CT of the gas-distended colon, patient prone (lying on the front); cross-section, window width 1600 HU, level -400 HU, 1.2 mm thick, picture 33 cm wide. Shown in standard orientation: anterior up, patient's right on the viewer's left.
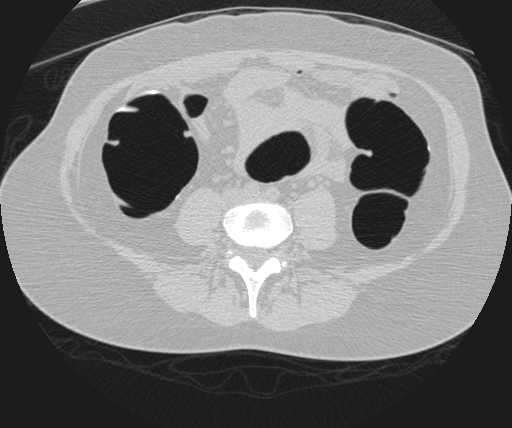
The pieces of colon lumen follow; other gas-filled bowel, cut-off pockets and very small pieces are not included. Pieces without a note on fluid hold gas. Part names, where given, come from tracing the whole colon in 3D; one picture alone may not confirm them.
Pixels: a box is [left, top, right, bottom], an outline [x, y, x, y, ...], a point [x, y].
Level: at the iliac crests. Colon lumen: 4 pieces.
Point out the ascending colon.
On the patient's right, [102, 90, 197, 217], 5.0 cm wide, a little fluid, tagged (280 HU), up to 4 mm deep, fluid at [144, 90, 158, 95].
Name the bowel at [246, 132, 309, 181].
Sigmoid colon, 2.7 cm wide.
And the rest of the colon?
Transverse colon, on the patient's left, [346, 98, 428, 195], 3.5 cm wide.
Descending colon near the sigmoid colon, on the patient's left, [352, 193, 407, 248], 3.1 cm wide.